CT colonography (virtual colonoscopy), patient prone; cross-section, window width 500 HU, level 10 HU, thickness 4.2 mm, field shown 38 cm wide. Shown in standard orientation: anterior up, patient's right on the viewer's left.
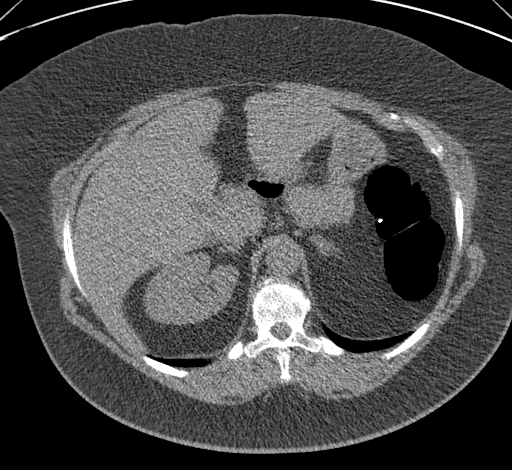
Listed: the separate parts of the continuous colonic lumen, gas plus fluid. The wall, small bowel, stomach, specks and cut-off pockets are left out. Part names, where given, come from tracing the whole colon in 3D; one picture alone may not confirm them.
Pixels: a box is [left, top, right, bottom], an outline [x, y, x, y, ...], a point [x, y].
Level: about 17 cm above the iliac crests. Colon lumen: 2 pieces.
Left colic (splenic) flexure, on the patient's left, at outline [383, 168, 396, 169, 405, 174, 408, 189, 411, 191, 414, 186, 418, 188, 410, 197, 415, 200, 423, 195, 428, 205, 426, 216, 411, 221, 386, 237, 380, 235, 378, 227, 389, 214, 382, 211, 373, 212, 365, 195, 370, 178]: 3.0 cm wide, gas only. Descending colon running into the left colic (splenic) flexure, on the patient's left, at [385, 220, 442, 299]: 3.6 cm wide, no fluid.
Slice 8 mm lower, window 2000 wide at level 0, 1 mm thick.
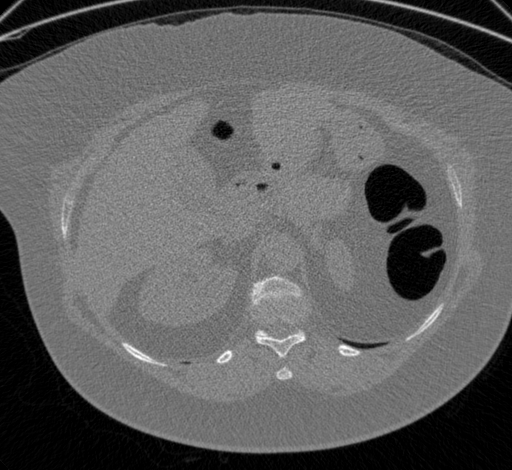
4 separate pieces of colon lumen.
Transverse colon, on the patient's right, at [213, 122, 231, 138]: 0.8 cm wide, gas-filled, no fluid. Left colic (splenic) flexure, on the patient's left, at [365, 165, 425, 221]: 3.2 cm wide, gas-filled, no fluid. Descending colon running into the left colic (splenic) flexure, on the patient's left, at [387, 225, 444, 298]: 3.1 cm wide, gas-filled, no fluid. Left colic (splenic) flexure, on the patient's left, at [388, 219, 411, 232]: 0.5 cm wide, gas-filled, no fluid.
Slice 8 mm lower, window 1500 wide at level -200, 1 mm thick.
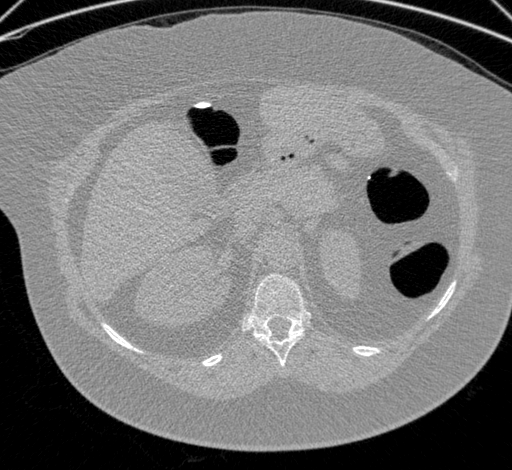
The open lumen of the colon shows in 4 places.
Transverse colon, on the patient's right, at outline [200, 102, 208, 103, 213, 113, 221, 111, 233, 119, 238, 129, 235, 143, 227, 142, 208, 145, 197, 134, 193, 127, 195, 125, 192, 122, 193, 118, 188, 114]: 2.4 cm wide, about 5% fluid, tagged bright, near 1180 HU, up to 6 mm deep, fluid at [194, 102, 210, 109]. Transverse colon, on the patient's right, at [212, 148, 236, 164]: 0.9 cm wide, no fluid. Transverse colon near the left colic (splenic) flexure, on the patient's left, at [367, 169, 428, 222]: 3.3 cm wide, gas-filled, no fluid. Descending colon near the left colic (splenic) flexure, on the patient's left, at [390, 243, 447, 296]: 3.0 cm wide, gas only.